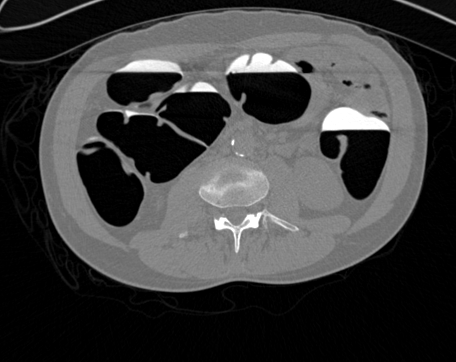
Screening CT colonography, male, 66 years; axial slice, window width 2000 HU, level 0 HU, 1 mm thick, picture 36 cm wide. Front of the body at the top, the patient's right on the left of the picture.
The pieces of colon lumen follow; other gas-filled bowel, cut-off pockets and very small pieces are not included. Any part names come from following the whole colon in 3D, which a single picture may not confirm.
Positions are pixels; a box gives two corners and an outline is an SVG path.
The fluid lies against the anterior wall of the bowel, so the patient is prone.
The slice lies about 5 cm above the iliac crests. 6 separate pieces of colon lumen.
1. Ascending colon, on the patient's right: outline M92 138L112 150L122 170L128 176L133 174L141 185L142 198L135 215L126 224L114 225L99 214L81 177L77 154L90 155L100 148L84 146L90 144Z; 3.7 cm wide; a trace of fluid.
2. Transverse colon, on the patient's right: outline M123 110L154 117L158 127L166 124L179 136L205 149L174 177L152 181L148 170L142 174L135 160L98 130L101 114L121 113Z; 3.7 cm wide; under 5% fluid, contrast-tagged, about 820 HU, up to 6 mm deep, fluid at x1=122 y1=110 x2=139 y2=117.
3. Transverse colon, on the patient's right: x1=107 y1=59 x2=181 y2=104; 3.0 cm wide; about 30% fluid, tagged (840 HU), up to 12 mm deep, fluid at x1=115 y1=59 x2=181 y2=74.
4. Transverse colon, on the patient's right: outline M198 82L213 87L230 110L228 116H222L224 125L209 144L161 116L159 114L167 109L166 103L156 110L165 99L175 94L176 90Z; 3.9 cm wide; 10% of it is fluid, contrast-tagged, about 900 HU, up to 9 mm deep, fluid at x1=176 y1=82 x2=216 y2=93.
5. Transverse colon, on the patient's left: x1=226 y1=52 x2=310 y2=123; 4.6 cm wide; about 25% fluid, contrast-tagged, about 950 HU, up to 19 mm deep, fluid at x1=226 y1=52 x2=296 y2=75.
6. Descending colon, on the patient's left: outline M339 107L353 108L367 116L380 118L388 128L384 163L372 190L362 198L349 192L342 177L341 161L349 145L348 136L343 133L334 136L338 141L335 157H329L321 150L323 120L329 111Z; 3.1 cm wide; 30% of it is fluid, contrast-tagged, about 1050 HU, up to 20 mm deep, fluid at x1=322 y1=107 x2=388 y2=132.